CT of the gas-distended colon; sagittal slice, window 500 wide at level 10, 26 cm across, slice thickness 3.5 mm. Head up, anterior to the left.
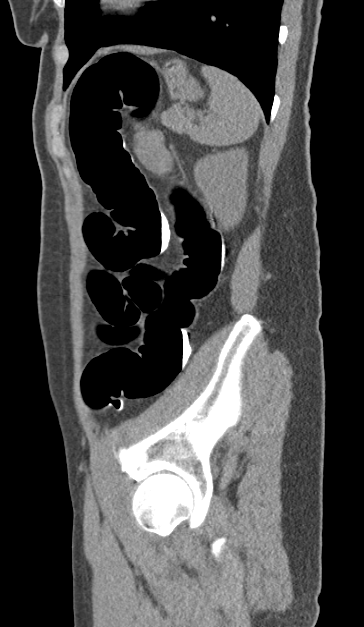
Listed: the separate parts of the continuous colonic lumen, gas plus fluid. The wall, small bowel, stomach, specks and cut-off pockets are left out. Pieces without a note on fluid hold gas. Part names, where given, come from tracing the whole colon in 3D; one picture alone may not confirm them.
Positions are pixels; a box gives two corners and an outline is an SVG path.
Position: supine (face up), as the fluid layers on the back side.
The plane lies 7 cm left of the midline. The open lumen of the colon shows in 2 places.
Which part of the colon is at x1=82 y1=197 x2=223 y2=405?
Descending colon near the sigmoid colon, 2.8 cm wide, under 5% fluid, tagged bright, near 1430 HU, up to 7 mm deep, fluid at x1=219 y1=247 x2=223 y2=269 and x1=180 y1=330 x2=189 y2=363.
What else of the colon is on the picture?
Left colic (splenic) flexure running into the transverse colon, outline M118 53L145 63L156 78L155 98L147 106L125 102V93L119 87L116 91L120 107L108 110L119 116V126L114 131L120 137L121 148L151 190L156 209L164 215L169 231L163 251L141 256L122 270L106 267L93 253L84 234L85 223L92 214L103 215L113 228L110 238L120 232L129 237L130 232L139 228L115 218L112 212L118 207L107 208L82 177L70 129L72 98L81 77L88 68Z, 3.4 cm wide, under 5% fluid, contrast-tagged, about 1010 HU, up to 7 mm deep, fluid at x1=160 y1=215 x2=169 y2=248.